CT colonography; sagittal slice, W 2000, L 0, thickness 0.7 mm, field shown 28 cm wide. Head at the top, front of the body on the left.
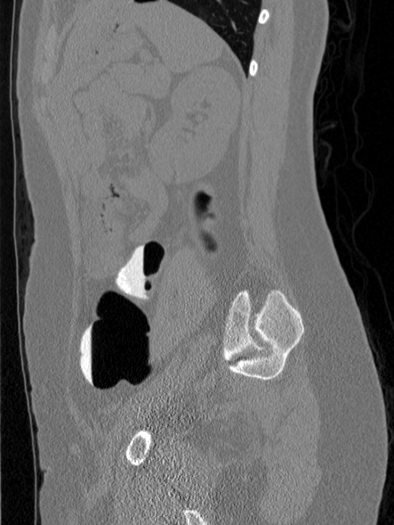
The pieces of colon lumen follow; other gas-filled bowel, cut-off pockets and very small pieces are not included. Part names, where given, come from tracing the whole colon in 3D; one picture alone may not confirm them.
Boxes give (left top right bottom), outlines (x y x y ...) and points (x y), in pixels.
Position: prone (face down), as the fluid layers on the front side.
The plane lies 5 cm left of the midline. 3 separate pieces of colon lumen.
| Part | Place | Width | Content |
| --- | --- | --- | --- |
| transverse colon | (80 292 149 387) | 4.4 cm | 10% of it is fluid, tagged (900 HU), up to 10 mm deep, fluid at (80 323 93 384) |
| descending colon near the sigmoid colon | outline (151 241 158 244 163 253 157 269 144 276 144 283 150 286 145 289 145 296 138 297 122 291 116 284 118 272 137 247 146 245) | 2.0 cm | about 70% fluid, tagged bright, near 810 HU, up to 22 mm deep, fluid at (116 245 146 297) |
| descending colon | (198 194 209 209) | 0.7 cm | gas-filled, no fluid |